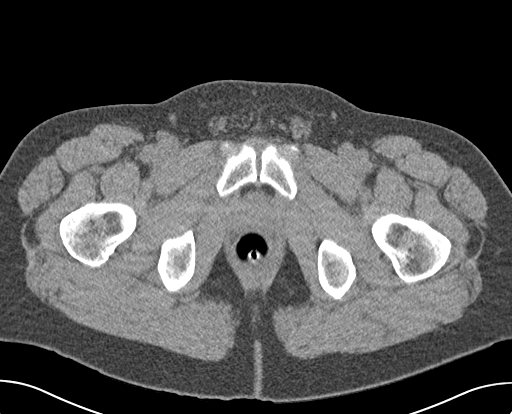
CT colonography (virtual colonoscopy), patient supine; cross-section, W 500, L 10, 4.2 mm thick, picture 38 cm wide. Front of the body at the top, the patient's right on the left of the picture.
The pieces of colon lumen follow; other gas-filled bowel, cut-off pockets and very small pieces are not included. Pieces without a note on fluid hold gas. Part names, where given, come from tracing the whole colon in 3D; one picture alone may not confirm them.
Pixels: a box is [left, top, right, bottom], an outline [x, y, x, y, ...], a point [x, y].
Height: about 17 cm below the top of the iliac crests. Colon lumen: one piece.
1. Rectum, near the midline: [239, 237, 262, 254]; 0.8 cm wide.